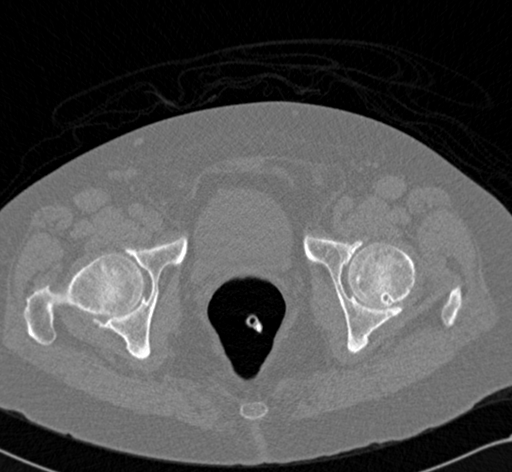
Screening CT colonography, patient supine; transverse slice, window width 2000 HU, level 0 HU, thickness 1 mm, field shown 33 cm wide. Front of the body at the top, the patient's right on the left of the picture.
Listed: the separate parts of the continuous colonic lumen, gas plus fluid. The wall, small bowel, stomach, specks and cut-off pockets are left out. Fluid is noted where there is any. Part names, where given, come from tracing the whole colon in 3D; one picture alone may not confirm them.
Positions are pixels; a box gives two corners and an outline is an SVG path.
The slice lies about 14 cm below the iliac crests. One piece of colon lumen.
1. Rectum, near the midline: outline M246 279L271 284L284 303V313L271 347L258 370L247 378L235 370L208 314L210 301L221 286Z; 4.5 cm wide; gas-filled; some tagged residue lies along the wall.
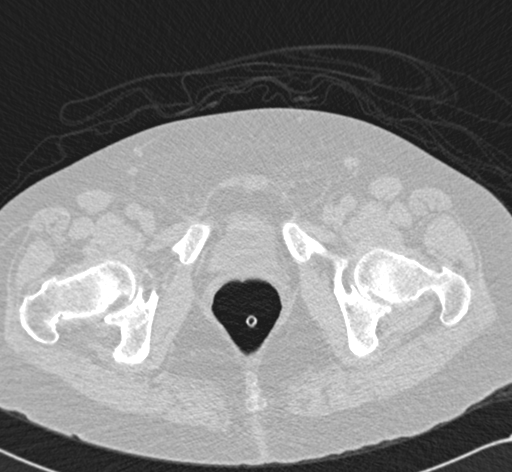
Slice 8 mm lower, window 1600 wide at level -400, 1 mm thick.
One piece of colon lumen.
1. Rectum, near the midline: x1=212 y1=281 x2=280 y2=352; 3.7 cm wide.
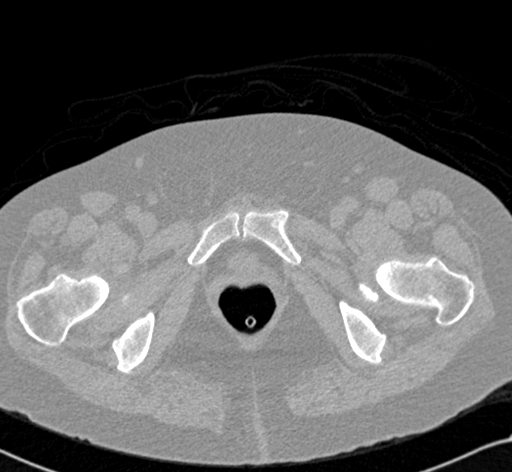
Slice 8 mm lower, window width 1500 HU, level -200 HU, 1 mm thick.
One piece of colon lumen.
1. Rectum, near the midline: x1=219 y1=285 x2=275 y2=332; 2.7 cm wide.